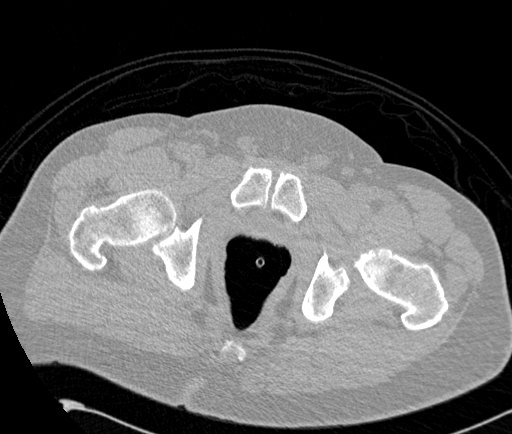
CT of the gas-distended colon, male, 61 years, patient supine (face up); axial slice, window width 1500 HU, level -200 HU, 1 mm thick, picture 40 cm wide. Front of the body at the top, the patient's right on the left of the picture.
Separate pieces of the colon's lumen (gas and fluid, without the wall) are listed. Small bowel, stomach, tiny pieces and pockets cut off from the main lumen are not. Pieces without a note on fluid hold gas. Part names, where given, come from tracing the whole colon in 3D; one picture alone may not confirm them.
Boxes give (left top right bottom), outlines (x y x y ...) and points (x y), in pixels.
The slice lies about 17 cm below the top of the iliac crests. One piece of colon lumen.
1. Rectum, near the midline: outline (240 236 284 248 290 258 285 273 262 301 255 319 241 328 233 320 225 278 228 243); 4.3 cm wide.
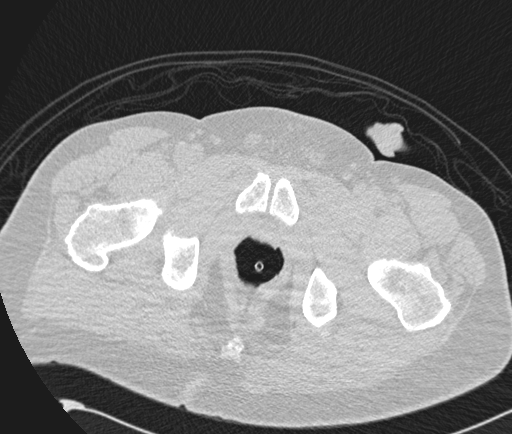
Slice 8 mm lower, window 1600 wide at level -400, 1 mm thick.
Colon lumen: one piece.
1. Rectum, near the midline: (235 238 282 285); 3.1 cm wide.
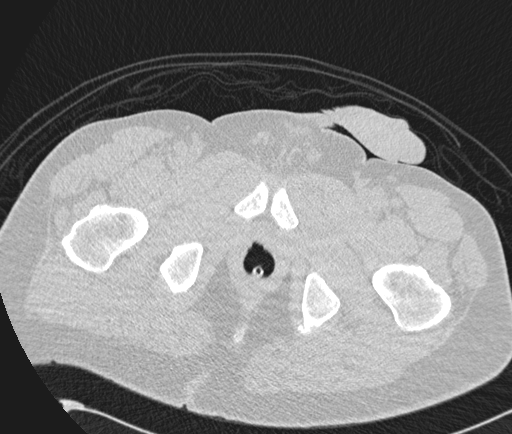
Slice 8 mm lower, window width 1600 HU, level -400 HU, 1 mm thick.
One piece of colon lumen.
1. Rectum, near the midline: outline (254 243 258 246 261 246 262 249 266 253 268 253 272 258 273 268 267 275 264 275 264 269 262 265 259 263 253 266 250 272 247 271 244 266 245 258); 1.3 cm wide.